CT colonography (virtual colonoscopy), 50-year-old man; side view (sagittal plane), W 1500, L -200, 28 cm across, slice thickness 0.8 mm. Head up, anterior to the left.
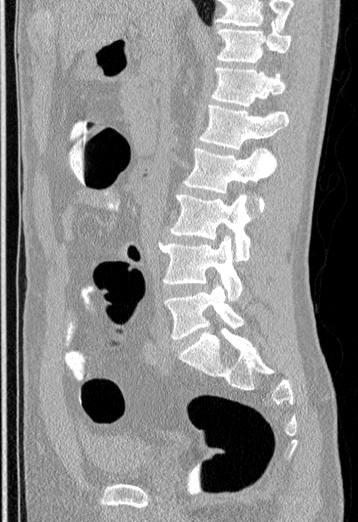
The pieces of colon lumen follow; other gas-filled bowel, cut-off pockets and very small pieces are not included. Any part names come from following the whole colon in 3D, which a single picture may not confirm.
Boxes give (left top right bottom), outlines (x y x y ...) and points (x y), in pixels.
Position: prone, as the fluid layers on the front side.
The plane lies 2 cm right of the midline. The open lumen of the colon shows in 4 places.
1. Transverse colon: (69 122 129 188); 3.7 cm wide; about 30% fluid, contrast-tagged, about 500 HU, up to 16 mm deep, fluid at (69 122 88 182).
2. Sigmoid colon: (78 379 124 422); 3.1 cm wide; a trace of fluid.
3. Sigmoid colon: outline (104 262 124 262 128 264 126 269 129 272 136 269 143 278 142 297 129 317 121 323 115 322 107 313 107 307 112 303 104 296 109 291 104 287 100 289 94 280 95 269); 2.7 cm wide; gas-filled, no fluid.
4. Rectum: (188 396 274 491); 3.9 cm wide; about 5% fluid, tagged (570 HU), up to 12 mm deep, fluid at (188 464 202 487).